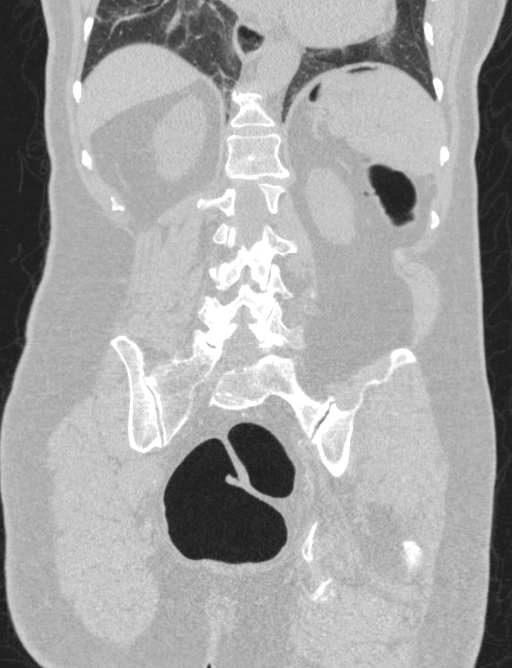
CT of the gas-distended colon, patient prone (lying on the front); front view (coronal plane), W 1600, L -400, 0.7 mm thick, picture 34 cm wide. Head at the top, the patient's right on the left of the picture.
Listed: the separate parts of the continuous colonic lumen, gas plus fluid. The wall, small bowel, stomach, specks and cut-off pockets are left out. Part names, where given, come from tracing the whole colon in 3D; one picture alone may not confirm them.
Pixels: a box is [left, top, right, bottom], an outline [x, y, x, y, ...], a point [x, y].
Colon lumen: 3 pieces.
1. Rectum: outline [211, 439, 223, 445, 236, 475, 228, 472, 224, 481, 281, 516, 285, 540, 268, 559, 233, 563, 189, 558, 171, 538, 164, 500, 169, 481, 184, 459]; 5.3 cm wide; no fluid.
2. Rectosigmoid region, near the midline: outline [241, 424, 263, 428, 282, 447, 293, 467, 292, 488, 287, 495, 269, 495, 251, 483, 247, 467, 229, 439, 232, 428]; 2.9 cm wide; gas-filled, no fluid.
3. Descending colon, on the patient's left: outline [375, 166, 381, 166, 392, 172, 403, 174, 411, 185, 414, 195, 412, 205, 407, 212, 409, 217, 406, 220, 398, 222, 388, 213, 373, 185, 371, 170]; 2.2 cm wide; filled with gas.